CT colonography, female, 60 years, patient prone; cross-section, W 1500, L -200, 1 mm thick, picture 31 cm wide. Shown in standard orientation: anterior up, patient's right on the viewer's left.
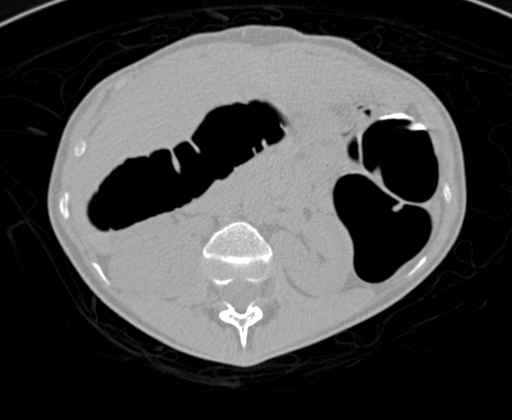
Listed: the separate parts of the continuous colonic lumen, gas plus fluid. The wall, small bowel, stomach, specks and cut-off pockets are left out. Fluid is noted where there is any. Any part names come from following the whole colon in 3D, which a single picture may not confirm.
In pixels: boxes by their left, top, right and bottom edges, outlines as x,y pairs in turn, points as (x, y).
The slice lies about 10 cm above the iliac crests. The open lumen of the colon shows in 3 places.
1. Transverse colon running into the hepatic flexure, on the patient's right: outline (253,101,267,104,280,118,278,125,283,133,277,141,269,144,262,137,260,150,252,146,251,157,234,165,226,176,215,178,203,192,180,206,117,229,101,229,92,222,88,211,93,196,127,159,149,158,155,151,167,150,172,167,179,174,181,164,174,149,187,142,197,154,201,152,192,137,210,112); 3.6 cm wide.
2. Descending colon near the splenic flexure, on the patient's left: outline (355,174,397,201,390,208,393,212,405,205,416,206,427,213,430,221,423,246,380,281,367,281,358,275,354,242,334,202,339,179); 3.6 cm wide.
3. Splenic flexure running into the transverse colon, on the patient's left: (l=363, t=114, r=437, b=201); 3.3 cm wide; fluid fills about 5%, tagged bright, near 870 HU, up to 4 mm deep, fluid at (l=380, t=114, r=408, b=120) and (l=411, t=125, r=426, b=130).